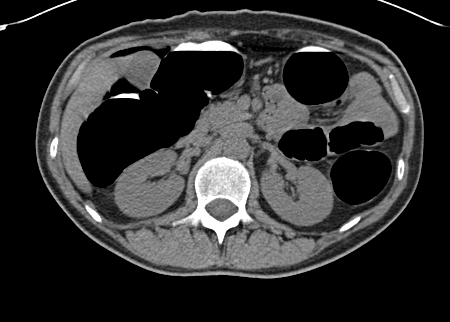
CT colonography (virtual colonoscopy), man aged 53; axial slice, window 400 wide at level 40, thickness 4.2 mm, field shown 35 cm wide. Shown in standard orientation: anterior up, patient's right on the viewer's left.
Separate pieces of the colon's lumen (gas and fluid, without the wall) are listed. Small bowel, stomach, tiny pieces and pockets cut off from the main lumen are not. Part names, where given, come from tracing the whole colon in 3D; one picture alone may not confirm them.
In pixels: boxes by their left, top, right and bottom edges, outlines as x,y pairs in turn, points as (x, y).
Patient prone (face down): fluid settles along the anterior wall.
Level: about 11 cm above the top of the iliac crests. The open lumen of the colon shows in 3 places.
Transverse colon running into the hepatic flexure, on the patient's right, at outline (207,40,220,40,232,47,241,66,239,76,217,92,201,87,206,101,187,132,128,163,109,183,94,183,79,152,81,128,89,124,89,117,109,100,140,101,140,94,146,90,158,95,160,92,151,84,162,60,182,43,200,44): 5.0 cm wide, fluid fills about 5%, tagged bright, near 320 HU, up to 10 mm deep, fluid at (l=173, t=40, r=233, b=52). Transverse colon, on the patient's left, at (l=284, t=47, r=346, b=103): 4.2 cm wide, 5% of it is fluid, contrast-tagged, about 310 HU, up to 5 mm deep, fluid at (l=301, t=47, r=327, b=52). Descending colon, on the patient's left, at (l=332, t=152, r=389, b=202): 3.7 cm wide, gas-filled, no fluid.